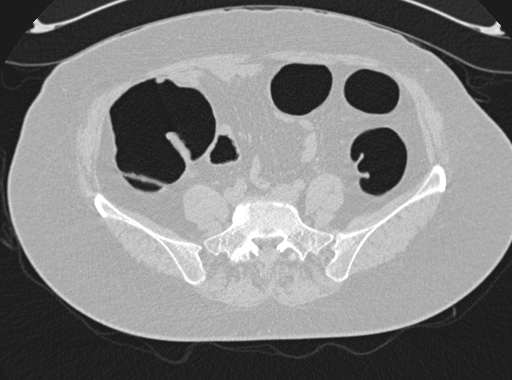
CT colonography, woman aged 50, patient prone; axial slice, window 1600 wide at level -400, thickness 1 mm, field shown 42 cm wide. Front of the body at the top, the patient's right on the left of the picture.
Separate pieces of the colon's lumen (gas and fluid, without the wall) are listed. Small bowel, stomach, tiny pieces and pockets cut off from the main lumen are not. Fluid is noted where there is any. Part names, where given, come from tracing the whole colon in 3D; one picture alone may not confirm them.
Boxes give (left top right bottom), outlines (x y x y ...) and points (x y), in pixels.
Level: about 2 cm below the iliac crests. Colon lumen: 5 pieces.
| Part | Side | Place | Width |
| --- | --- | --- | --- |
| cecum near the ascending colon | on the patient's right | (110 79 214 182) | 4.8 cm |
| cecum-ascending junction | on the patient's right | (126 177 158 190) | 0.6 cm |
| sigmoid colon | on the patient's left | (271 64 331 114) | 4.1 cm |
| sigmoid colon | on the patient's left | (345 69 398 113) | 3.4 cm |
| junction of the sigmoid and descending colon | on the patient's left | (351 128 406 194) | 3.4 cm |
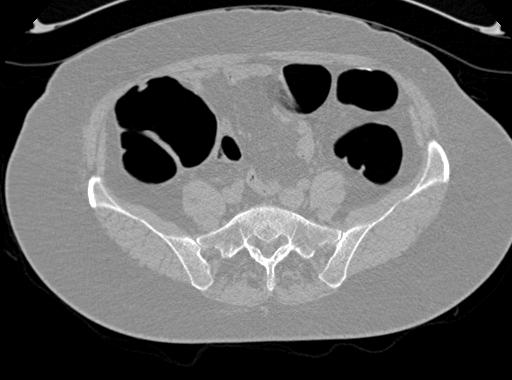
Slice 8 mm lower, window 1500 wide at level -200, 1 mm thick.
The open lumen of the colon shows in 4 places.
| Part | Side | Place | Width |
| --- | --- | --- | --- |
| cecum near the ascending colon | on the patient's right | (115 77 215 182) | 4.5 cm |
| sigmoid colon | on the patient's left | (284 64 330 112) | 3.2 cm |
| junction of the sigmoid and descending colon | on the patient's left | (335 123 401 183) | 3.6 cm |
| sigmoid colon | on the patient's left | (337 69 397 110) | 3.2 cm |
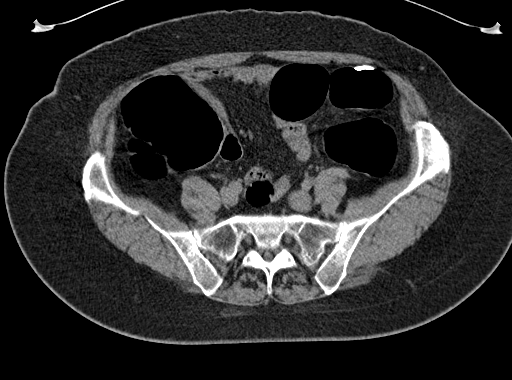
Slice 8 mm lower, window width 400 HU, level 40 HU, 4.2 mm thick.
The open lumen of the colon shows in 6 places.
| Part | Side | Place | Width | Content |
| --- | --- | --- | --- | --- |
| cecum | on the patient's right | outline (158 77 178 78 216 116 221 138 208 160 195 166 175 167 170 156 151 139 135 133 123 105 127 112 133 102 130 93) | 5.3 cm | gas |
| cecum-ascending junction | on the patient's right | (131 142 149 151) | 0.7 cm | gas |
| cecum-ascending junction | on the patient's right | (134 155 162 175) | 1.6 cm | gas |
| sigmoid colon | on the patient's left | (271 65 327 119) | 4.2 cm | gas |
| junction of the sigmoid and descending colon | on the patient's left | (326 119 394 173) | 4.2 cm | gas |
| sigmoid colon | on the patient's left | (331 69 390 106) | 2.9 cm | gas-filled; some tagged residue lies along the wall |